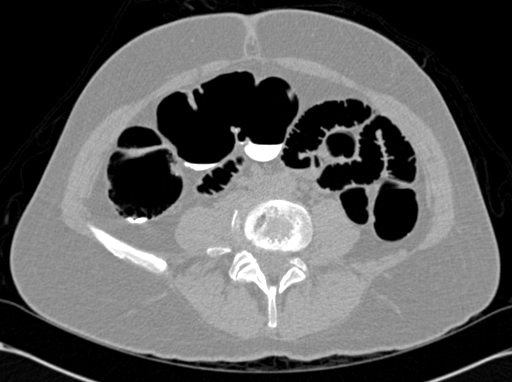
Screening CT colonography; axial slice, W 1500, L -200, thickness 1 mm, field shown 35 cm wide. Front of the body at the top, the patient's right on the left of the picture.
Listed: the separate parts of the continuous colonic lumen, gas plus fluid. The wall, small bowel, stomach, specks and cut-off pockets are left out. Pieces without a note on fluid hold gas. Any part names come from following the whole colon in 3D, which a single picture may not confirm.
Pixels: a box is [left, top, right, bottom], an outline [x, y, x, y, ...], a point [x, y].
Position: supine (lying on the back), as the fluid layers on the back side.
The slice lies at the iliac crests. The open lumen of the colon shows in 4 places.
Ascending colon, on the patient's right, at [108, 150, 181, 222]: 4.1 cm wide, about 5% fluid, tagged (730 HU), up to 8 mm deep, fluid at [125, 212, 148, 222]. Ascending colon near the cecum, on the patient's right, at [118, 127, 160, 147]: 1.3 cm wide. Transverse colon, on the patient's right, at [157, 72, 297, 169]: 3.8 cm wide, fluid fills about 10%, contrast-tagged, about 920 HU, up to 16 mm deep, fluid at [240, 138, 281, 161] and [184, 160, 214, 169]. Sigmoid-descending junction, on the patient's left, at [374, 183, 417, 239]: 2.9 cm wide.